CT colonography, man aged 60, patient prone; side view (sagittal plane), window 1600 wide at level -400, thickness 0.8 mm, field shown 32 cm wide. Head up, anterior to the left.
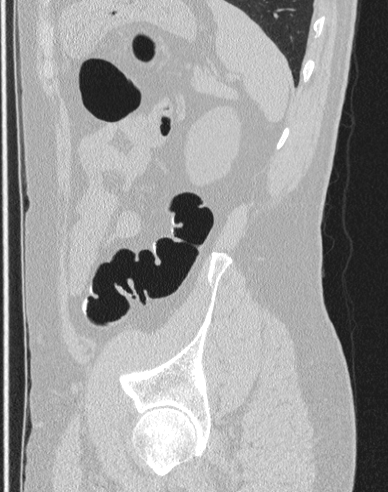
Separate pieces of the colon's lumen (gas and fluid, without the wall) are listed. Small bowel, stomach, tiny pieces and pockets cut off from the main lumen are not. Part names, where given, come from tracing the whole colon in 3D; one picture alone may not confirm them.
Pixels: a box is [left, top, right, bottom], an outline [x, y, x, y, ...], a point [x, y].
The plane lies 9 cm left of the midline. The open lumen of the colon shows in 3 places.
1. Transverse colon near the splenic flexure: [80, 59, 140, 121]; 3.9 cm wide; no fluid.
2. Descending colon near the sigmoid colon: outline [183, 193, 200, 199, 197, 207, 210, 211, 212, 224, 203, 241, 192, 244, 197, 254, 179, 285, 159, 297, 150, 297, 144, 288, 144, 304, 130, 276, 126, 283, 132, 293, 115, 281, 113, 286, 128, 307, 114, 320, 95, 322, 83, 310, 83, 304, 89, 297, 99, 298, 93, 290, 93, 280, 101, 265, 109, 264, 120, 250, 134, 254, 135, 262, 140, 260, 141, 251, 148, 250, 157, 267, 162, 262, 156, 251, 160, 239, 187, 241, 175, 235, 175, 229, 184, 224, 175, 222, 176, 213, 170, 208, 174, 197]; 2.5 cm wide; a little fluid, tagged bright, near 490 HU, up to 5 mm deep, fluid at [83, 301, 88, 311].
3. Splenic flexure: [133, 35, 153, 60]; 1.6 cm wide; filled with gas.